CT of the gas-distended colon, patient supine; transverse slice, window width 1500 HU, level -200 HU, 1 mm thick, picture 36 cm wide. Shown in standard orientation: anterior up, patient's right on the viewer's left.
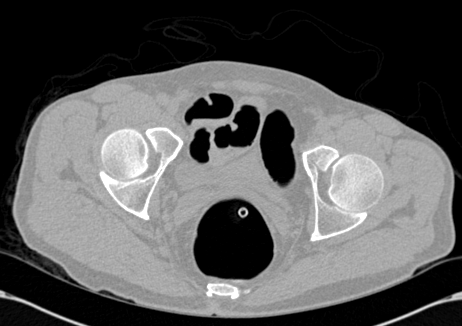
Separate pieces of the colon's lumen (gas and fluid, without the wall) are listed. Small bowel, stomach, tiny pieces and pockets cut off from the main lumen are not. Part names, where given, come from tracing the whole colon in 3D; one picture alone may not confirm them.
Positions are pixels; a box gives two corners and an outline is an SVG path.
Level: about 13 cm below the top of the iliac crests. 2 separate pieces of colon lumen.
Rectum, near the midline, at x1=194 y1=200 x2=272 y2=278: 5.6 cm wide, no fluid. Sigmoid colon, on the patient's left, at x1=260 y1=110 x2=294 y2=183: 2.4 cm wide, gas-filled, no fluid.